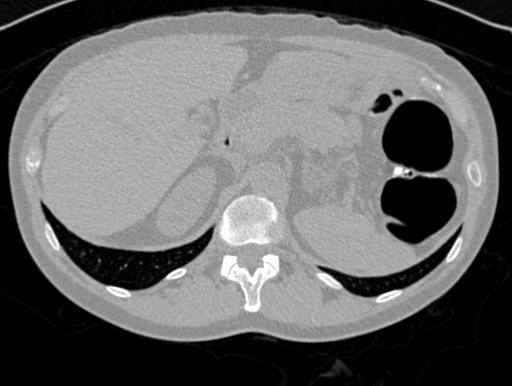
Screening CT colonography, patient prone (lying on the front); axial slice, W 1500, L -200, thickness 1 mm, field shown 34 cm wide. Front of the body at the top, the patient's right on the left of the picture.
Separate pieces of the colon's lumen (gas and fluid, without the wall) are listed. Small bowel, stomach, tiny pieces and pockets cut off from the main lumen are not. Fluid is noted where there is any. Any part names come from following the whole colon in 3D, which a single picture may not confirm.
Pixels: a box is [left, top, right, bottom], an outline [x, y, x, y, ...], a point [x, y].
Level: about 14 cm above the iliac crests. Colon lumen: 2 pieces.
| Part | Side | Place | Width |
| --- | --- | --- | --- |
| descending colon near the splenic flexure | on the patient's left | [381, 176, 455, 242] | 3.5 cm |
| transverse colon near the splenic flexure | on the patient's left | [383, 101, 452, 170] | 4.2 cm |